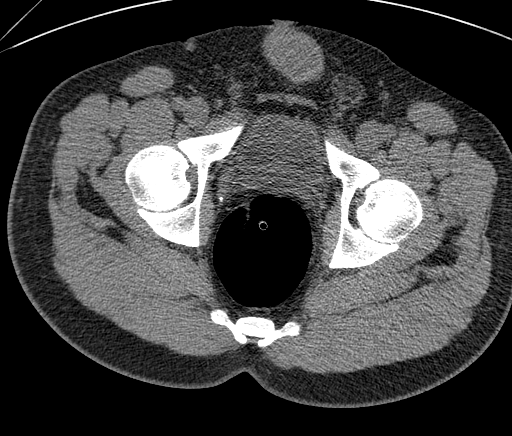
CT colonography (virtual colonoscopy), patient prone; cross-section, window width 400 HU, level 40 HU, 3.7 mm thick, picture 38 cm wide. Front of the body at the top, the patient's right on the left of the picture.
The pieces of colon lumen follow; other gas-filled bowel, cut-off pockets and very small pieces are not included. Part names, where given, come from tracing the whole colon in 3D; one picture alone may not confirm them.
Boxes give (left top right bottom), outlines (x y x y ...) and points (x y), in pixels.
Height: about 14 cm below the top of the iliac crests. One piece of colon lumen.
1. Rectum, near the midline: (214 197 309 305); 5.2 cm wide; no fluid.
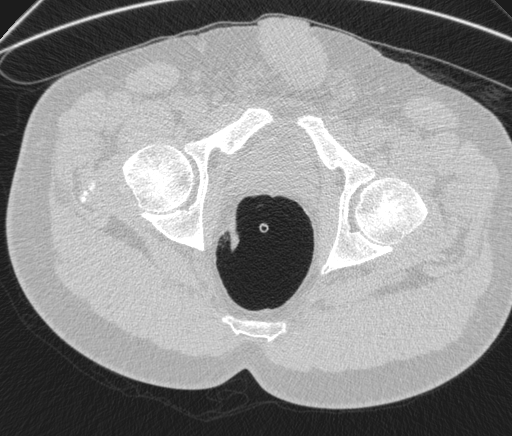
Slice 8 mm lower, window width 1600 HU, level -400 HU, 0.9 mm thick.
The open lumen of the colon shows in one place.
1. Rectum, near the midline: (217 196 312 309); 5.5 cm wide; gas only.
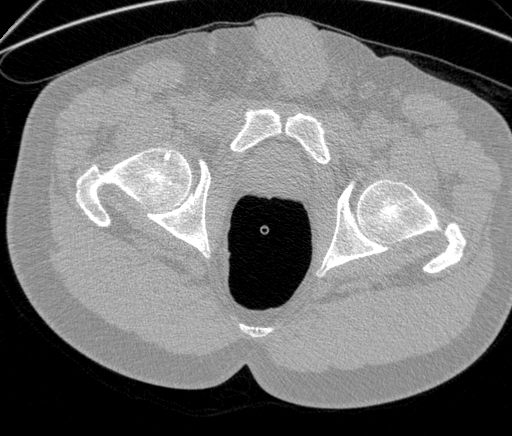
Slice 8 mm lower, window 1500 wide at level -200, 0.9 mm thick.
One piece of colon lumen.
1. Rectum, near the midline: (229 196 311 308); 5.9 cm wide; no fluid.